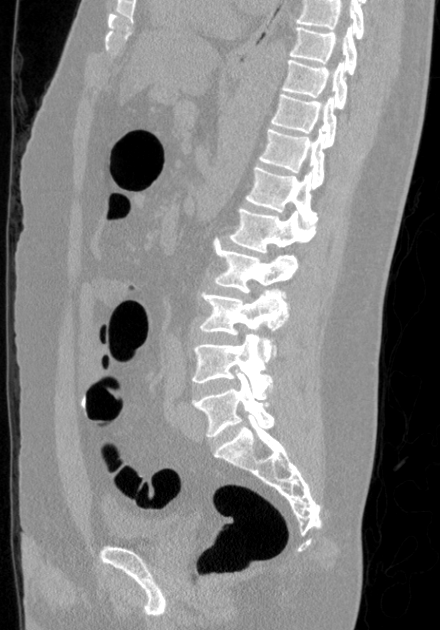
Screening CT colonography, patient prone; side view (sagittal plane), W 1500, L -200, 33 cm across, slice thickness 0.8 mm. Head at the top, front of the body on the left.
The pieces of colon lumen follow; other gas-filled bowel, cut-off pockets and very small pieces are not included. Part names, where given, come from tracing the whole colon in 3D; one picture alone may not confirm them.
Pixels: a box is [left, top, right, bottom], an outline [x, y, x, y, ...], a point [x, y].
The plane lies 1 cm left of the midline. Colon lumen: 6 pieces.
1. Loop of colon: [87, 378, 120, 419]; 2.1 cm wide; filled with gas.
2. Loop of colon: [104, 446, 120, 471]; 0.8 cm wide; no fluid.
3. Loop of colon: [109, 301, 147, 360]; 2.8 cm wide; gas only.
4. Loop of colon: [111, 131, 162, 190]; 3.9 cm wide; gas-filled, no fluid.
5. Loop of colon: outline [126, 466, 140, 479, 136, 489, 137, 493, 146, 483, 146, 497, 148, 500, 151, 500, 155, 495, 153, 477, 163, 470, 169, 470, 176, 474, 179, 489, 162, 507, 154, 508, 151, 504, 147, 507, 142, 507, 137, 502, 137, 498, 123, 492, 115, 480]; 1.9 cm wide; gas-filled, no fluid.
6. Loop of colon: outline [229, 485, 256, 494, 277, 511, 287, 534, 284, 546, 268, 558, 249, 559, 241, 569, 206, 572, 193, 569, 193, 565, 200, 566, 199, 559, 204, 552, 212, 550, 221, 532, 235, 521, 232, 515, 221, 513, 214, 501, 217, 491]; 4.0 cm wide; almost all gas.